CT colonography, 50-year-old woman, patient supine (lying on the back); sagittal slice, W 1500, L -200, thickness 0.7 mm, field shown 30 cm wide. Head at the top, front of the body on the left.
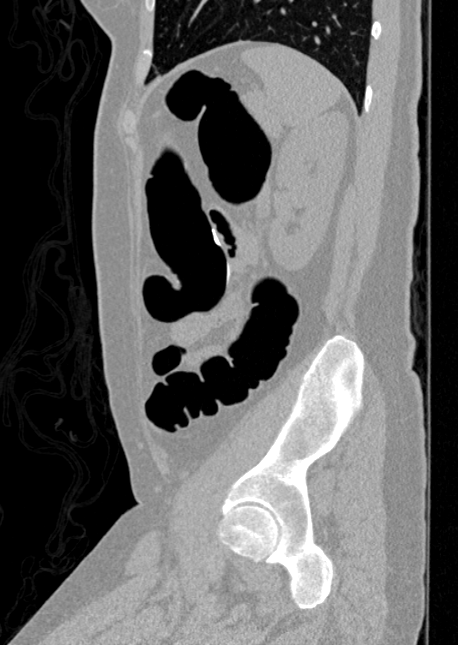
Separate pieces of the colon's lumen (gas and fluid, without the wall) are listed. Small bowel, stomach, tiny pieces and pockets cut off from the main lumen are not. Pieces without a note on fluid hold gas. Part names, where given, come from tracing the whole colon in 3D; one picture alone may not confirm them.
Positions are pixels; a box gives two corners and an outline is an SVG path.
The plane lies 7 cm left of the midline. 3 separate pieces of colon lumen.
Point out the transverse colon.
Outline M166 151L180 160L198 193L213 242L225 258V285L217 302L207 310H193L173 321L153 317L143 294L144 283L151 276L164 277L175 291L182 287L178 275L156 249L148 213L146 184Z, 3.9 cm wide, gas, with bright residue at its wall.
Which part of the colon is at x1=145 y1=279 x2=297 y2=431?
Stretch from the sigmoid colon to the descending colon, 3.1 cm wide.
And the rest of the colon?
Descending colon running into the left colic (splenic) flexure, outline M189 71L229 84V90L235 92L269 144L270 159L263 182L248 200H226L210 179L198 136L206 104L192 119L176 116L168 106L169 91Z, 4.3 cm wide.